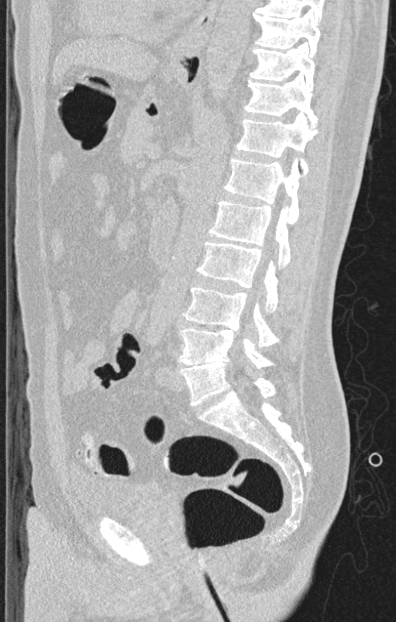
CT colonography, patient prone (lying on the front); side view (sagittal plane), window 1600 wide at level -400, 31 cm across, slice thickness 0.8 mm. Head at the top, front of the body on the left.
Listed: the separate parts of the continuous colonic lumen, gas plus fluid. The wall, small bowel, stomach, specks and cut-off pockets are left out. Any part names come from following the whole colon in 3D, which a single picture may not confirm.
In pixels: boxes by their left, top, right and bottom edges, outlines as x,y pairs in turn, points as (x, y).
The plane lies 1 cm left of the midline. The open lumen of the colon shows in 7 places.
Transverse colon at outline (77,84,104,93,115,101,111,114,103,124,106,130,102,138,90,149,84,149,82,140,75,138,68,131,59,109,62,109,62,99,73,91): 3.6 cm wide, gas only. Sigmoid colon at (l=100, t=445, r=128, b=474): 1.8 cm wide, no fluid. Sigmoid colon at (l=145, t=417, r=163, b=441): 1.4 cm wide, no fluid. Rectosigmoid region at (l=164, t=437, r=237, b=475): 2.8 cm wide, a little fluid, tagged bright, near 330 HU, up to 5 mm deep, fluid at (l=164, t=458, r=169, b=466). Rectum at (l=184, t=489, r=264, b=547): 4.2 cm wide, no fluid. Colonic loop at (l=207, t=581, r=228, b=621): 0.3 cm wide, gas only. Rectum at outline (246,459,259,460,268,464,275,471,282,492,281,502,276,510,267,511,229,488,237,489,244,482,248,470,244,469,235,474,234,472,240,462): 2.8 cm wide, gas-filled, no fluid.